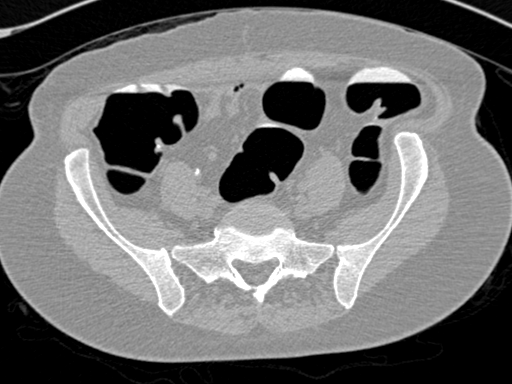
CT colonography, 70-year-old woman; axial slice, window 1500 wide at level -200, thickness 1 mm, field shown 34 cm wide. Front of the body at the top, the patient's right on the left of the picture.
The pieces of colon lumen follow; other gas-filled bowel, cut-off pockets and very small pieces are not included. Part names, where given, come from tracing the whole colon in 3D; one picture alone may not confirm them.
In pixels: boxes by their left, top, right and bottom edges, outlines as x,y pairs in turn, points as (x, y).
Patient prone (lying on the front): fluid settles along the front wall.
Level: about 3 cm below the top of the iliac crests. Colon lumen: 7 pieces.
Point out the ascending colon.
On the patient's right, (l=94, t=84, r=197, b=171), 4.0 cm wide, 10% of it is fluid, tagged (390 HU), up to 9 mm deep, fluid at (l=113, t=84, r=186, b=96); on the patient's right, outline (113,170,132,176,140,177,144,181,136,190,127,193,121,192,116,189,109,180,107,173), 1.3 cm wide, filled with gas.
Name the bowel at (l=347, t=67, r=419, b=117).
Sigmoid colon near the descending colon, 2.4 cm wide, about 30% fluid, contrast-tagged, about 440 HU, up to 13 mm deep, fluid at (l=348, t=67, r=412, b=86).
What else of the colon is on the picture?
Sigmoid colon, near the midline, outline (264,123,273,124,296,137,302,144,301,155,281,180,274,171,268,171,268,177,274,184,271,191,229,201,220,193,221,178,234,157,244,151,243,144,248,137,259,124), 3.0 cm wide, a little fluid, tagged bright, near 360 HU, up to 4 mm deep, fluid at (l=257, t=123, r=274, b=128).
Sigmoid colon, near the midline, (l=263, t=68, r=324, b=128), 3.2 cm wide, 15% of it is fluid, contrast-tagged, about 590 HU, up to 11 mm deep, fluid at (l=277, t=68, r=313, b=84).
Sigmoid-descending junction, on the patient's left, (l=349, t=161, r=380, b=191), 1.7 cm wide, filled with gas.
Sigmoid-descending junction, on the patient's left, (l=352, t=126, r=380, b=158), 1.4 cm wide, filled with gas.